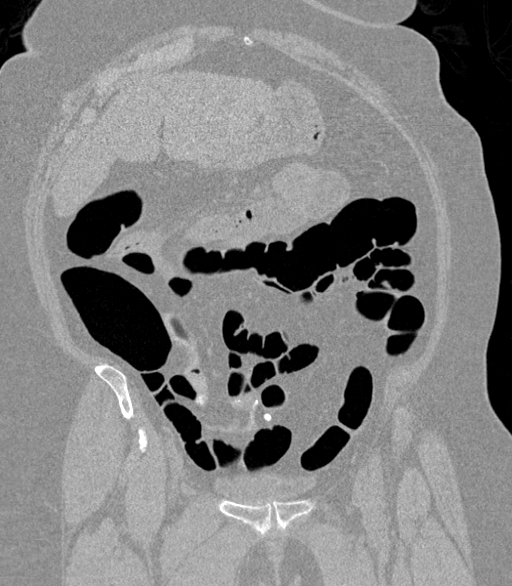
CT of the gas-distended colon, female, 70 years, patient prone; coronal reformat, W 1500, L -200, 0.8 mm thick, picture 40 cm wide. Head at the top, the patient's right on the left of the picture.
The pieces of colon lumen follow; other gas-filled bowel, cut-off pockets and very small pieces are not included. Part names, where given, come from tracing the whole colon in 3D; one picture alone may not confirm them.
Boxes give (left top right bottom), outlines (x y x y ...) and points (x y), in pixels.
The open lumen of the colon shows in 9 places.
Colonic loop, on the patient's right, at outline (74 267 116 275 145 296 157 311 170 341 163 364 156 369 139 370 92 336 61 278 64 271): 5.1 cm wide, gas-filled, no fluid. Colonic loop, on the patient's right, at outline (126 191 133 192 140 200 137 219 126 226 121 222 118 233 103 252 84 257 72 251 68 246 67 235 80 210 91 202): 3.4 cm wide, filled with gas. Colonic loop, on the patient's left, at outline (390 198 403 199 414 207 415 228 408 240 379 246 373 237 372 247 364 254 346 265 336 262 333 269 301 289 292 290 275 276 260 274 252 265 193 272 184 263 187 253 196 248 206 253 219 252 222 259 232 250 244 252 252 243 264 244 266 253 271 243 282 242 288 252 295 239 309 228 321 223 329 225 352 202 382 202): 3.5 cm wide, no fluid. Colonic loop, near the midline, at (262 385 283 406): 1.5 cm wide, gas only. Colonic loop, on the patient's left, at outline (332 426 337 426 348 434 349 436 345 444 333 458 325 464 313 469 302 466 302 455 313 447 319 438): 1.8 cm wide, filled with gas. Colonic loop, on the patient's left, at (338 367 371 428): 2.0 cm wide, gas-filled, no fluid. Colonic loop, on the patient's left, at (357 292 393 320): 2.0 cm wide, no fluid. Colonic loop, on the patient's left, at (387 333 414 353): 1.4 cm wide, gas-filled, no fluid. Colonic loop, on the patient's left, at (388 296 423 331): 2.5 cm wide, gas only.